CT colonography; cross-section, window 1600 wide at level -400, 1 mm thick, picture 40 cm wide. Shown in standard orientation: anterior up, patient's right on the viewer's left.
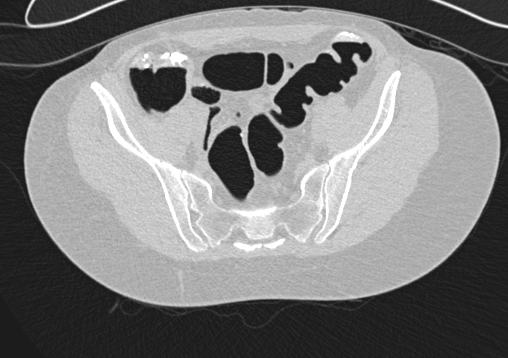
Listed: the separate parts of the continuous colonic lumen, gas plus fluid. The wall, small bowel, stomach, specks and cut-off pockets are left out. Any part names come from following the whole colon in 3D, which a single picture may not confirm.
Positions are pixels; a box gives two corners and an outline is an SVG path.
The fluid lies against the anterior wall of the bowel, so the patient is prone (face down).
Height: about 7 cm below the iliac crests. Colon lumen: 6 pieces.
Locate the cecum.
On the patient's right, x1=129 y1=53 x2=185 y2=110, 3.9 cm wide, fluid fills about 25%, contrast-tagged, about 240 HU, up to 14 mm deep, fluid at x1=129 y1=53 x2=182 y2=70.
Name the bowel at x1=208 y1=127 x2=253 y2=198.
Sigmoid colon, 3.0 cm wide, no fluid.
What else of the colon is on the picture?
Transverse colon, near the midline, x1=203 y1=53 x2=263 y2=90, 2.9 cm wide, filled with gas.
Sigmoid colon, near the midline, x1=248 y1=115 x2=282 y2=174, 2.3 cm wide, gas only.
Transverse colon, near the midline, x1=267 y1=54 x2=282 y2=83, 1.2 cm wide, filled with gas.
Sigmoid colon, on the patient's left, outline M344 31L367 35L370 39L369 56L364 61L358 52L351 55L355 73L347 81L340 79L338 83L341 88L337 91L319 94L306 84L304 93L311 101L301 103L304 111L301 122L286 126L278 121L272 114V111L282 114L274 100L276 95L301 68L315 63L320 54H328L340 64L342 58L333 44L336 35Z, 2.5 cm wide, fluid fills about 10%, contrast-tagged, about 220 HU, up to 12 mm deep, fluid at x1=334 y1=31 x2=370 y2=45.
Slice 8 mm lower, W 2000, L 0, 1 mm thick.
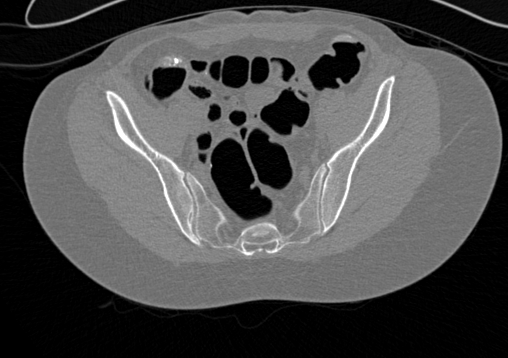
Colon lumen: 8 pieces.
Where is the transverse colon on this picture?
On the patient's right, x1=210 y1=61 x2=219 y2=79, 0.7 cm wide, gas only; near the midline, x1=222 y1=56 x2=248 y2=87, 2.0 cm wide, gas only; near the midline, x1=251 y1=57 x2=268 y2=82, 1.2 cm wide, filled with gas.
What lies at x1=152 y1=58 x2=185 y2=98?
Cecum, 2.4 cm wide, fluid fills about 25%, tagged bright, near 210 HU, up to 9 mm deep, fluid at x1=155 y1=58 x2=184 y2=69.
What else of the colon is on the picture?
Sigmoid colon, near the midline, outline M227 139L235 141L241 147L253 177L249 189L257 187L260 195L270 201V208L266 213L245 218L232 209L221 195L212 177L211 159L214 149Z, 2.9 cm wide, filled with gas.
Sigmoid colon, near the midline, outline M257 129L267 135V140L270 143L281 146L286 154L291 175L282 187L271 186L259 179L248 149V138Z, 2.6 cm wide, gas only.
Sigmoid colon, near the midline, outline M284 90L291 91L297 99L308 106V113L304 123L300 126L292 123L289 133L276 131L261 117L263 108L274 103Z, 2.3 cm wide, gas only.
Sigmoid colon, on the patient's left, outline M356 34L360 35L363 46V49L356 53L359 64L356 73L347 82L337 76L334 79L337 87L324 86L318 89L313 84L309 70L324 55L331 57L336 55V50L333 47V40L336 37Z, 2.1 cm wide, about 15% fluid, near 190 HU, up to 9 mm deep, fluid at x1=333 y1=34 x2=362 y2=44.
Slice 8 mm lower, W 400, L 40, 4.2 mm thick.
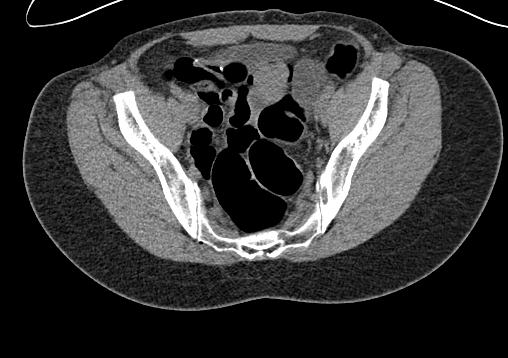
The open lumen of the colon shows in 6 places.
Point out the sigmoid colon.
Near the midline, outline M227 152L243 161L250 183L253 181L261 190L283 203L279 216L273 222L245 229L220 202L213 183V172L218 159Z, 3.3 cm wide, filled with gas; near the midline, x1=250 y1=141 x2=300 y2=193, 2.7 cm wide, gas only; near the midline, x1=259 y1=108 x2=301 y2=139, 2.1 cm wide, gas only; near the midline, x1=279 y1=99 x2=300 y2=116, 0.6 cm wide, gas only; on the patient's left, x1=331 y1=48 x2=353 y2=73, 1.4 cm wide, gas only.
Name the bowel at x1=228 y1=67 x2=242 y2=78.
Transverse colon, 0.9 cm wide, no fluid.